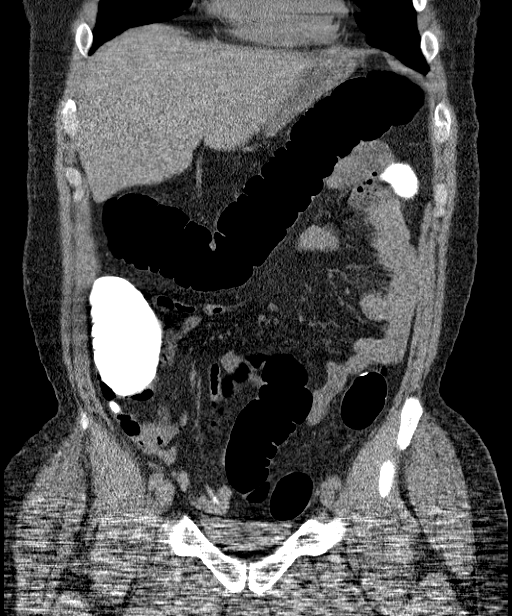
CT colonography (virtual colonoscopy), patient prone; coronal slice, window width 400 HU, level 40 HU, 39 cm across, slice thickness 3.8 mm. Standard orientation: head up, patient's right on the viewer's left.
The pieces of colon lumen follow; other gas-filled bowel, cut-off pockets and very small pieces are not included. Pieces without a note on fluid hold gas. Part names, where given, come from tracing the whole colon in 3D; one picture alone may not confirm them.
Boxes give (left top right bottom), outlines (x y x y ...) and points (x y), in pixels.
Colon lumen: 7 pieces.
1. Colonic loop, on the patient's right: (90 277 162 394); 5.1 cm wide; filled with fluid, contrast-tagged, about 1060 HU.
2. Colonic loop, across the midline: outline (376 73 393 74 418 92 411 117 391 122 374 138 360 137 342 155 337 152 320 188 241 283 206 290 185 286 160 267 139 267 116 254 107 223 128 195 153 200 154 210 160 205 179 211 187 219 181 232 190 223 206 229 206 245 214 253 215 233 227 238 218 227 222 214 242 195 250 196 245 187 252 178 267 179 263 168 279 149 289 151 301 118 341 84); 4.5 cm wide.
3. Colonic loop, near the midline: outline (282 358 303 371 305 379 300 386 310 394 309 408 299 422 290 420 294 427 281 442 269 442 275 451 271 457 264 457 268 462 262 466 267 470 264 480 243 492 232 484 226 469 231 435 240 414 251 402 260 401 261 388 269 385 264 377 268 360); 3.2 cm wide.
4. Colonic loop, near the midline: (250 487 265 499); 0.6 cm wide.
5. Colonic loop, near the midline: (271 474 306 519); 2.4 cm wide.
6. Colonic loop, on the patient's left: (342 373 385 427); 2.8 cm wide.
7. Colonic loop, on the patient's left: (389 168 414 192); 1.4 cm wide; filled with fluid, tagged (1410 HU).